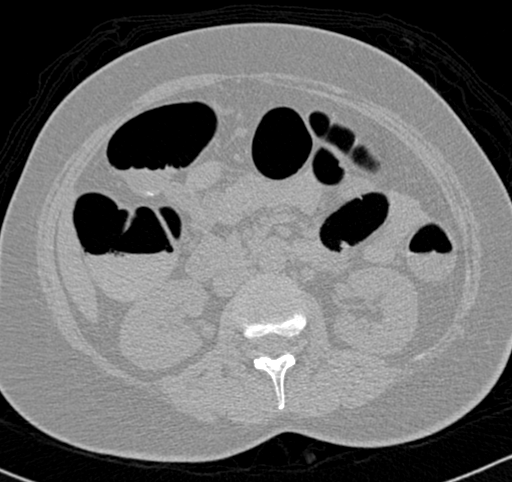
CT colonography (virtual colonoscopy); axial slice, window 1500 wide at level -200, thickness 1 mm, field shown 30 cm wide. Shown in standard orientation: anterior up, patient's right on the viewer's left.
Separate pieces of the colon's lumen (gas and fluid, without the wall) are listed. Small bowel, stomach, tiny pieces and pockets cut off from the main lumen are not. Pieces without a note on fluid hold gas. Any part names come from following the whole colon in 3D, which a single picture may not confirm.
In pixels: boxes by their left, top, right and bottom edges, outlines as x,y pairs in turn, points as (x, y).
Patient supine (face up): fluid settles along the posterior wall.
Level: about 7 cm above the top of the iliac crests. Colon lumen: 6 pieces.
Ascending colon, on the patient's right, at (l=74, t=193, r=176, b=302): 3.9 cm wide, 45% of it is fluid, untagged (70 HU), up to 31 mm deep, fluid at (l=84, t=250, r=176, b=302). Transverse colon, on the patient's right, at (l=107, t=102, r=215, b=194): 4.1 cm wide, 15% of it is fluid, untagged (40 HU), up to 18 mm deep, fluid at (l=117, t=165, r=177, b=194). Ascending colon, on the patient's right, at (l=161, t=208, r=179, b=237): 0.7 cm wide. Transverse colon, near the midline, at (l=252, t=108, r=311, b=178): 3.3 cm wide. Transverse colon, on the patient's left, at outline (313,113,320,113,326,117,329,130,333,127,338,127,340,129,348,131,353,136,353,140,347,150,340,148,331,141,328,138,327,132,322,135,318,135,315,132,310,122,310,116): 1.1 cm wide. Descending colon, on the patient's left, at (l=409, t=225, r=452, b=280): 2.5 cm wide, 55% of it is fluid, untagged (30 HU), up to 19 mm deep, fluid at (l=409, t=249, r=452, b=280).